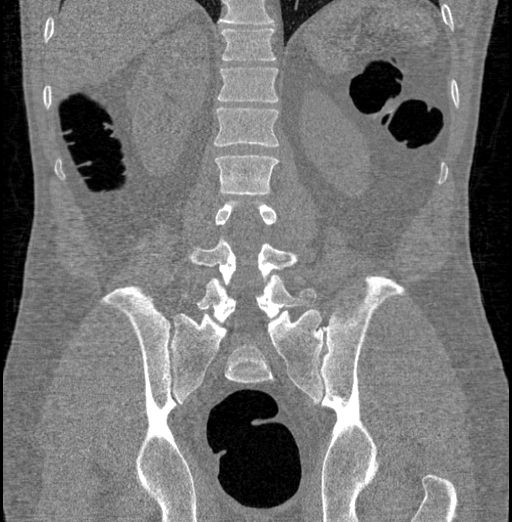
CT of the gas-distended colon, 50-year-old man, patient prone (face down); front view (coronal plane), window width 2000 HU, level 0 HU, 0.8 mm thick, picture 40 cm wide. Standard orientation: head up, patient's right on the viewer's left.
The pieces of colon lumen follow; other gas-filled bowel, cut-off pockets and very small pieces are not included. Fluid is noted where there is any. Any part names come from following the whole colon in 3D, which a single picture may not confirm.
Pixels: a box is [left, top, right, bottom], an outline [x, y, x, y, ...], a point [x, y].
4 separate pieces of colon lumen.
| Part | Side | Place | Width |
| --- | --- | --- | --- |
| hepatic flexure running into the ascending colon | on the patient's right | outline [78, 94, 94, 102, 111, 121, 101, 124, 105, 131, 112, 131, 108, 136, 120, 145, 119, 164, 124, 168, 120, 173, 123, 182, 119, 181, 118, 186, 93, 190, 85, 180, 92, 177, 83, 175, 78, 169, 94, 162, 87, 160, 76, 164, 73, 159, 69, 145, 76, 142, 64, 137, 73, 130, 62, 129, 59, 108, 70, 96] | 2.7 cm |
| rectum | across the midline | [207, 390, 300, 507] | 6.0 cm |
| descending colon running into the splenic flexure | on the patient's left | [350, 61, 402, 113] | 2.8 cm |
| descending colon | on the patient's left | [389, 100, 442, 147] | 2.8 cm |